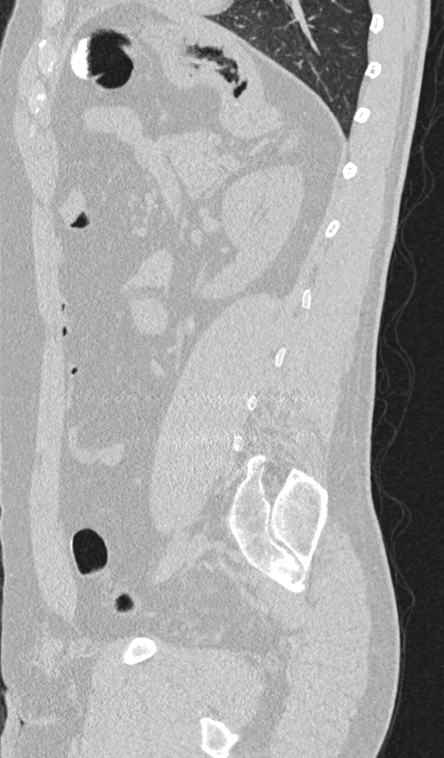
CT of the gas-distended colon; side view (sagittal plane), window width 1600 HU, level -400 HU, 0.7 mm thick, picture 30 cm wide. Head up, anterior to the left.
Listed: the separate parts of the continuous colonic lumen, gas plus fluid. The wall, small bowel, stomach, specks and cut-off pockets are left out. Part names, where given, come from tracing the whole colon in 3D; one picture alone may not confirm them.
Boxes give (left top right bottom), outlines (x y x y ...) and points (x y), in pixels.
The fluid lies against the anterior wall of the bowel, so the patient is prone (face down).
The plane lies 4 cm left of the midline. The open lumen of the colon shows in 3 places.
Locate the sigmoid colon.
(73 530 106 573), 2.1 cm wide, filled with gas; (117 595 130 609), 0.7 cm wide, gas-filled, no fluid.
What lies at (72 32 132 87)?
Transverse colon, 2.5 cm wide, fluid fills about 25%, tagged (570 HU), up to 13 mm deep, fluid at (72 39 91 74).